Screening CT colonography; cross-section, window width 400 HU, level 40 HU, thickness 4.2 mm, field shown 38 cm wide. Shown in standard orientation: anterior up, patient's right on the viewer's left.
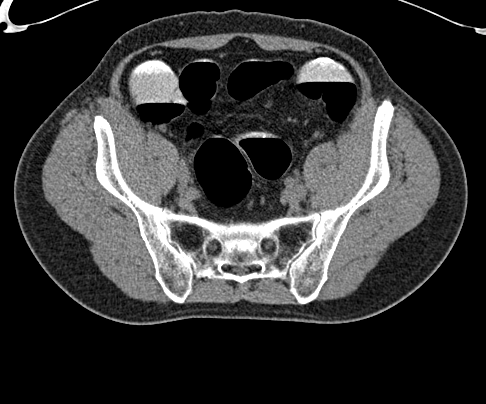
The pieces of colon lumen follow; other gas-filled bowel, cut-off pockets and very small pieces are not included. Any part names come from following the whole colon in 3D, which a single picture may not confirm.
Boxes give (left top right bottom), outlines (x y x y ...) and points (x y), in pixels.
The fluid lies against the front wall of the bowel, so the patient is prone.
Level: about 7 cm below the iliac crests. The open lumen of the colon shows in 6 places.
1. Colon, on the patient's right: (180 63 218 98); 2.5 cm wide; gas only.
2. Colon, on the patient's right: (192 103 207 110); 0.5 cm wide; gas only.
3. Colon, near the midline: (195 139 250 202); 3.7 cm wide; gas-filled, no fluid.
4. Colon, near the midline: outline (278 62 288 65 291 72 249 96 236 97 231 93 229 88 230 78 242 64 271 64); 2.4 cm wide; no fluid.
5. Colon, near the midline: (240 131 289 177); 2.8 cm wide; about 15% fluid, about 110 HU, up to 7 mm deep, fluid at (241 131 279 139).
6. Colon, on the patient's left: outline (321 57 344 64 353 76 352 102 338 117 330 113 323 90 319 91 318 96 311 96 297 82 300 67 311 59); 2.6 cm wide; fluid fills about 50%, near 170 HU, up to 22 mm deep, fluid at (297 57 354 84).